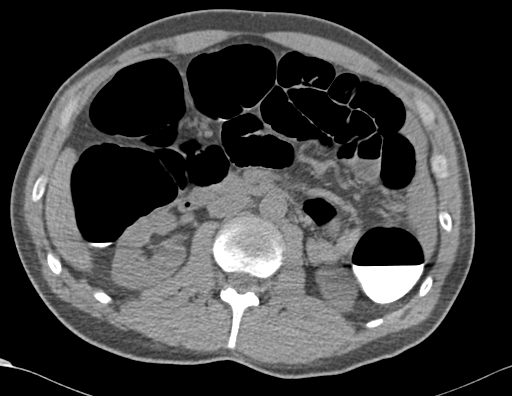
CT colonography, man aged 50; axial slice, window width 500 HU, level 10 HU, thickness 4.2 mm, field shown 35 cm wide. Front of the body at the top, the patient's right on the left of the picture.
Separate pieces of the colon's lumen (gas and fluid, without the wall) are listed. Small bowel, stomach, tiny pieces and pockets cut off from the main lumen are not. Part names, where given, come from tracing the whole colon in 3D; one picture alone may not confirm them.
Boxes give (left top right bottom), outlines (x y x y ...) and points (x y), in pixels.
Position: supine (face up), as the fluid layers on the back side.
The slice lies about 7 cm above the top of the iliac crests. 6 separate pieces of colon lumen.
| Part | Side | Place | Width | Content |
| --- | --- | --- | --- | --- |
| ascending colon near the hepatic flexure | on the patient's right | (72 144 176 246) | 5.0 cm | a little fluid, tagged bright, near 480 HU, up to 4 mm deep, fluid at (92 241 110 246) |
| transverse colon near the hepatic flexure | on the patient's right | (91 60 183 135) | 4.4 cm | filled with gas |
| transverse colon near the hepatic flexure | on the patient's right | (147 128 173 143) | 0.8 cm | filled with gas |
| hepatic flexure running into the ascending colon | on the patient's right | outline (162 151 171 151 180 156 182 161 181 174 183 178 183 181 181 183 159 155 158 152) | 1.1 cm | filled with gas |
| transverse colon | near the midline | (188 46 274 117) | 3.8 cm | no fluid |
| descending colon | on the patient's left | (354 229 422 302) | 4.3 cm | fluid fills about 50%, tagged (1070 HU), up to 28 mm deep, fluid at (354 262 422 302) |